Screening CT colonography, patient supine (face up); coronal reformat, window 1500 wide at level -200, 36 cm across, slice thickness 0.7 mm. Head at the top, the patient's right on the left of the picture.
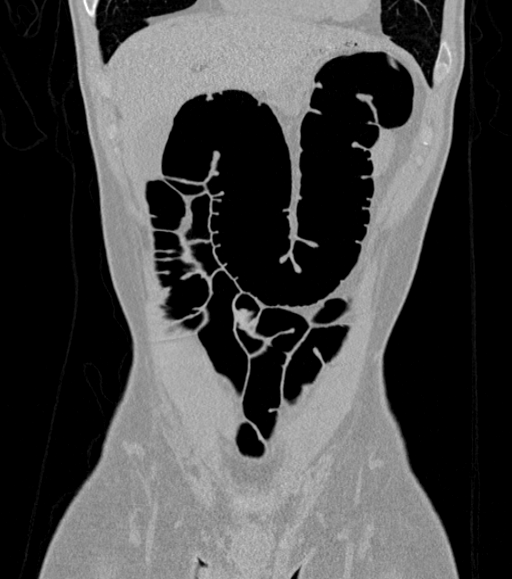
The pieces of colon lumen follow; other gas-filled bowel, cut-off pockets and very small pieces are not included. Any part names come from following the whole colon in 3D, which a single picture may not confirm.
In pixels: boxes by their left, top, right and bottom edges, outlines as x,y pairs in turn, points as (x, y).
Colon lumen: 6 pieces.
1. Ascending colon, on the patient's right: (l=146, t=181, r=184, b=229); 2.1 cm wide; no fluid.
2. Ascending colon near the cecum, on the patient's right: (l=154, t=231, r=180, b=257); 1.2 cm wide; no fluid.
3. Cecum near the ascending colon, on the patient's right: outline (175,259,190,266,183,268,182,270,185,272,179,276,179,279,186,280,192,275,199,274,199,277,206,282,208,292,201,305,191,308,192,311,197,311,178,319,169,316,168,311,171,307,166,304,171,295,172,287,163,286,159,275,168,275,171,271,158,270,156,262,171,262); 2.1 cm wide; no fluid.
4. Transverse colon running into the right colic (hepatic) flexure, across the midline: outline (361,52,383,52,389,66,405,68,412,96,406,120,386,128,373,96,354,94,371,110,374,121,365,123,378,129,370,147,350,143,369,152,372,166,370,174,359,176,371,179,373,190,365,198,369,205,361,206,368,222,363,237,354,240,360,246,356,261,316,302,266,304,242,289,239,276,233,277,215,250,221,243,213,241,219,232,211,228,212,215,219,214,213,201,221,202,215,197,225,192,211,194,207,183,220,173,220,152,211,152,203,180,163,173,174,118,187,101,204,94,210,101,228,90,246,92,257,106,271,110,290,166,289,203,281,209,288,213,289,247,278,262,289,258,299,274,295,242,319,246,298,236,302,122,308,113,322,114,310,105,314,90,323,88,315,81,320,69); 5.0 cm wide; gas only.
5. Ascending colon near the right colic (hepatic) flexure, on the patient's right: (l=166, t=180, r=202, b=194); 0.8 cm wide; no fluid.
6. Cecum, on the patient's right: (l=183, t=314, r=201, b=328); 0.7 cm wide; gas only.